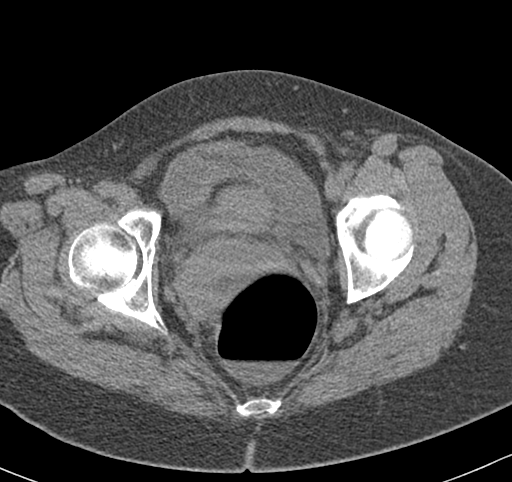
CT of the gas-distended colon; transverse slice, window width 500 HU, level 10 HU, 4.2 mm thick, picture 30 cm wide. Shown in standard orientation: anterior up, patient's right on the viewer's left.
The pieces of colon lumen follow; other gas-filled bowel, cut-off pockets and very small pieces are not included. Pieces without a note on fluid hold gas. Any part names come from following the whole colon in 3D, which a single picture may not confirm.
Boxes give (left top right bottom), outlines (x y x y ...) and points (x y), in pixels.
Patient supine (lying on the back): fluid settles along the posterior wall.
Level: about 13 cm below the iliac crests. The open lumen of the colon shows in one place.
1. Rectum, near the midline: (219 279 315 383); 4.8 cm wide; 20% of it is fluid, not tagged, about 10 HU, up to 16 mm deep, fluid at (222 356 295 383).
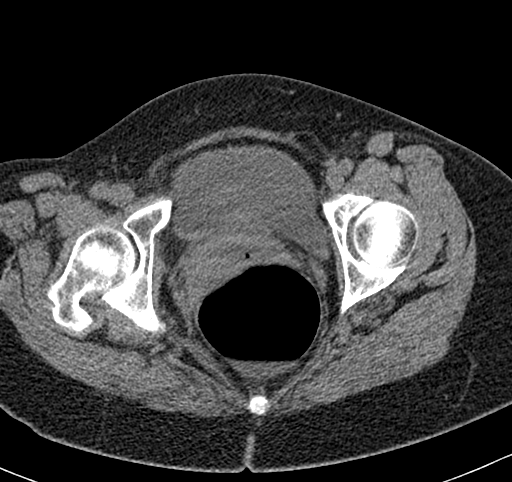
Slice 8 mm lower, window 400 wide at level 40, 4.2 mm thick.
One piece of colon lumen.
1. Rectum, across the midline: (201 270 318 375); 5.4 cm wide; fluid fills about 10%, untagged (10 HU), up to 12 mm deep, fluid at (232 355 290 375).
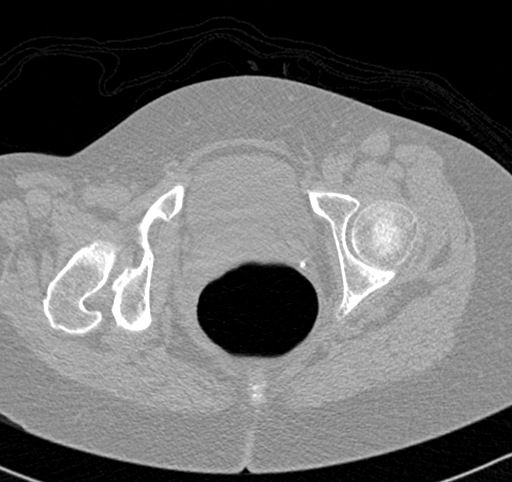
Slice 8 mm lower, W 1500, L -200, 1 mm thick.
One piece of colon lumen.
1. Rectum, across the midline: (197 265 317 363); 5.4 cm wide; almost all gas.